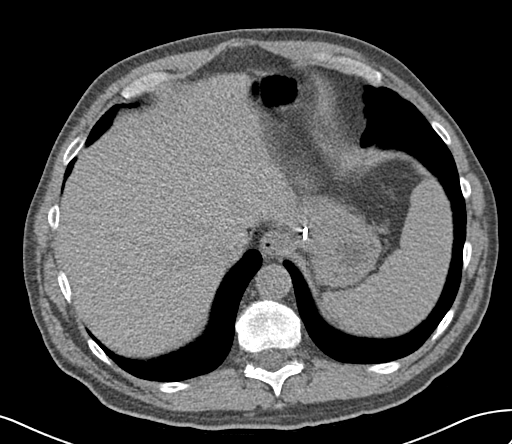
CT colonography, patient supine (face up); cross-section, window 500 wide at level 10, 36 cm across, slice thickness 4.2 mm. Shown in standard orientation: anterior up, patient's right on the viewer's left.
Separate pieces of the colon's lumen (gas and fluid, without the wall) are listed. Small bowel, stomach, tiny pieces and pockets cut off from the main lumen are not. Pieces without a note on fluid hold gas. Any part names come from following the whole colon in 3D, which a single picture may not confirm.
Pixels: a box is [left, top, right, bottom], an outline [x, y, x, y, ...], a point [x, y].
Height: about 17 cm above the top of the iliac crests. One piece of colon lumen.
| Part | Side | Place | Width |
| --- | --- | --- | --- |
| transverse colon | near the midline | [263, 78, 293, 102] | 1.6 cm |